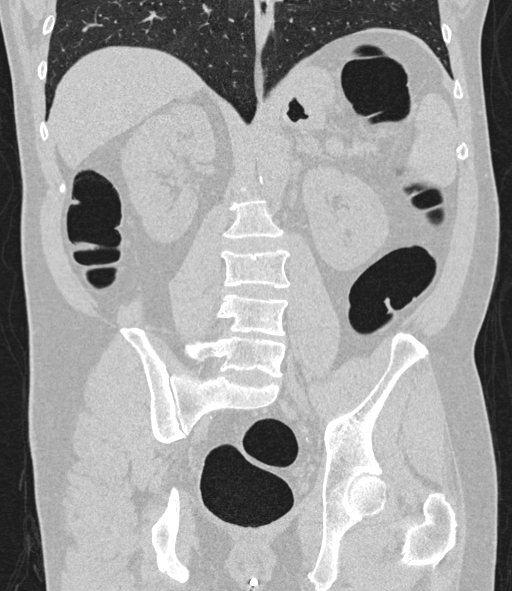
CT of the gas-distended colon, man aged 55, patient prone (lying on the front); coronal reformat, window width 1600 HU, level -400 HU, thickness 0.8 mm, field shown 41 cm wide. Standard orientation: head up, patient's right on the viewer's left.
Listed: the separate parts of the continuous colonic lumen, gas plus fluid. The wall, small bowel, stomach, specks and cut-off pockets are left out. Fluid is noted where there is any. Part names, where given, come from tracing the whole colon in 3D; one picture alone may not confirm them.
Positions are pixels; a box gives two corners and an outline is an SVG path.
9 separate pieces of colon lumen.
1. Ascending colon near the hepatic flexure, on the patient's right: x1=67 y1=171 x2=120 y2=265; 3.5 cm wide.
2. Ascending colon, on the patient's right: x1=87 y1=269 x2=114 y2=287; 1.5 cm wide.
3. Rectum, near the midline: x1=201 y1=445 x2=292 y2=526; 5.0 cm wide.
4. Rectosigmoid region, near the midline: x1=243 y1=419 x2=297 y2=465; 3.5 cm wide.
5. Descending colon near the left colic (splenic) flexure, on the patient's left: x1=342 y1=57 x2=409 y2=122; 4.2 cm wide.
6. Descending colon, on the patient's left: outline M415 246L434 261L430 282L400 308H394L386 296L382 301L390 317L373 330L358 331L349 318V295L353 285L386 255Z; 3.9 cm wide.
7. Descending colon near the left colic (splenic) flexure, on the patient's left: x1=357 y1=46 x2=381 y2=55; 0.8 cm wide.
8. Descending colon, on the patient's left: x1=413 y1=190 x2=441 y2=208; 1.3 cm wide.
9. Descending colon, on the patient's left: x1=430 y1=210 x2=441 y2=219; 0.6 cm wide.